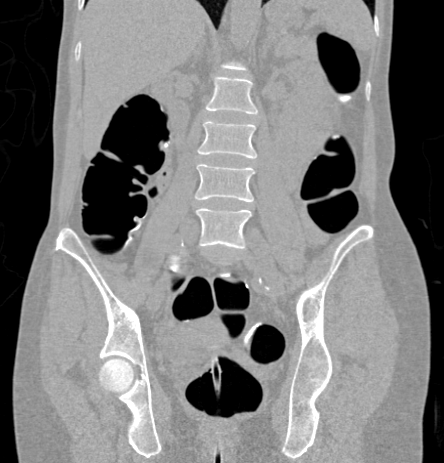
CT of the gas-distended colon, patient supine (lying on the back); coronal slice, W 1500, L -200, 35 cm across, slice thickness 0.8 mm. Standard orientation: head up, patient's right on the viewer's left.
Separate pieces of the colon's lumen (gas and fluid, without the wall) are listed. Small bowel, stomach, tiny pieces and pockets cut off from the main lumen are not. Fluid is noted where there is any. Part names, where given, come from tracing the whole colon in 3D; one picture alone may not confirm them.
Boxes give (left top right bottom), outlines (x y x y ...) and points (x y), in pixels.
Colon lumen: 9 pieces.
1. Right colic (hepatic) flexure running into the ascending colon, on the patient's right: outline (142 94 154 99 166 117 168 137 157 143 163 161 152 173 142 164 132 166 147 178 144 183 132 177 131 182 141 189 127 195 144 196 146 209 142 216 132 217 135 224 127 231 123 244 112 252 103 252 95 241 114 237 89 234 84 229 82 210 89 204 83 200 83 184 98 153 123 161 102 149 102 140 118 109 128 108 126 102); 4.1 cm wide; gas, with bright residue at its wall.
2. Sigmoid colon, near the midline: (173 277 213 320); 2.4 cm wide.
3. Rectum, near the midline: outline (219 357 235 363 258 382 261 398 254 410 221 416 198 409 188 401 186 390 189 384 209 370 214 393 217 398 220 397 223 371); 3.1 cm wide.
4. Sigmoid colon, near the midline: (214 279 248 308); 1.9 cm wide.
5. Sigmoid colon, near the midline: (223 314 244 336); 1.4 cm wide.
6. Sigmoid colon, on the patient's left: (251 325 284 363); 2.5 cm wide; gas-filled; some tagged residue lies along the wall.
7. Descending colon, on the patient's left: outline (340 137 345 140 353 157 354 173 351 181 345 186 333 187 325 195 309 199 302 198 302 184 310 165 321 155 337 156 339 154 337 152 326 150 325 146 330 139 335 140); 2.6 cm wide.
8. Descending colon, on the patient's left: outline (347 191 350 191 355 197 357 211 342 228 333 233 327 232 311 217 308 205 328 200); 2.5 cm wide.
9. Descending colon running into the splenic flexure, on the patient's left: (317 33 359 92); 2.7 cm wide.